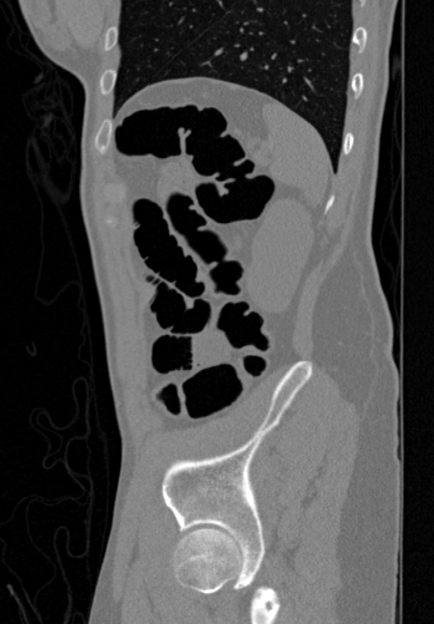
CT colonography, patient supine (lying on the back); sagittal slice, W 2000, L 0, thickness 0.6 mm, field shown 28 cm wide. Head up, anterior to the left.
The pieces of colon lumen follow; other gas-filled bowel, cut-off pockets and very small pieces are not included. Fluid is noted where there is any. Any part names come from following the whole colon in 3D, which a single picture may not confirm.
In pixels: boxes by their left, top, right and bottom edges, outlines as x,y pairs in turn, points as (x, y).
The plane lies 9 cm left of the midline. The open lumen of the colon shows in 6 places.
Loop of colon at outline (186,106,194,106,199,112,205,108,219,112,226,125,218,136,235,139,244,154,232,165,237,167,249,161,253,166,244,174,245,178,264,176,272,182,271,195,256,217,218,222,205,212,196,189,201,184,213,184,222,197,229,192,225,184,236,179,217,180,219,171,204,175,196,170,193,154,186,151,190,129,177,128,180,152,175,155,159,157,151,152,119,150,116,130,125,118,139,111): 2.7 cm wide. Loop of colon at (l=161, t=385, r=179, b=413): 1.0 cm wide. Loop of colon at outline (176,194,191,199,192,203,187,208,194,210,204,219,205,223,200,224,196,228,197,231,216,235,225,250,222,261,235,262,241,268,240,276,234,281,238,289,236,293,226,293,217,289,211,272,219,263,206,262,190,246,185,235,175,228,168,212,168,203): 1.6 cm wide. Loop of colon at (l=183, t=365, r=241, b=417): 2.7 cm wide. Loop of colon at (l=218, t=303, r=267, b=349): 1.9 cm wide. Loop of colon at (l=244, t=356, r=264, b=375): 1.1 cm wide.